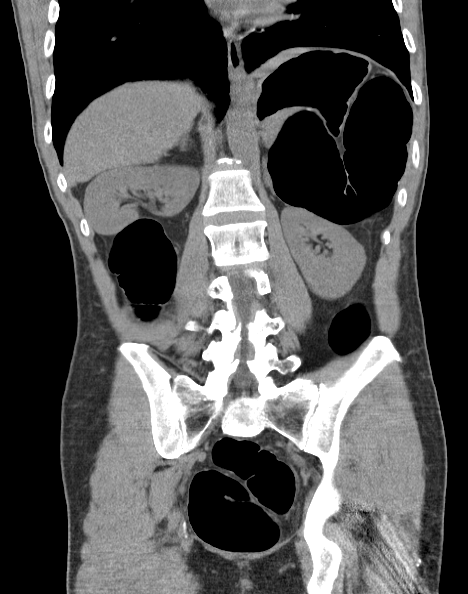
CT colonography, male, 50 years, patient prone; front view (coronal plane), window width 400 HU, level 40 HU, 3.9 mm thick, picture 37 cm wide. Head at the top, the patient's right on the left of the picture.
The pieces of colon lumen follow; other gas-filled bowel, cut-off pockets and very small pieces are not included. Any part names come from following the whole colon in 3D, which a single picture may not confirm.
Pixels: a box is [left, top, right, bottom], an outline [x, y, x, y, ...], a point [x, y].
5 separate pieces of colon lumen.
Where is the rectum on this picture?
Near the midline, outline [211, 471, 237, 483, 244, 491, 242, 497, 225, 491, 222, 499, 226, 503, 255, 507, 275, 526, 277, 535, 271, 545, 256, 550, 227, 549, 204, 540, 196, 532, 189, 513, 191, 485, 197, 475], 3.5 cm wide, filled with gas.
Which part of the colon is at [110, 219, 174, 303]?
Ascending colon, 4.4 cm wide, no fluid.
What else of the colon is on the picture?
Sigmoid colon, near the midline, outline [225, 439, 252, 443, 257, 447, 256, 454, 268, 453, 288, 468, 293, 478, 293, 495, 285, 510, 280, 511, 264, 504, 254, 494, 248, 481, 257, 475, 255, 471, 245, 477, 215, 461, 214, 450], 3.1 cm wide, filled with gas.
Left colic (splenic) flexure running into the transverse colon, on the patient's left, outline [375, 80, 396, 85, 411, 115, 408, 138, 398, 141, 404, 146, 403, 169, 388, 201, 348, 222, 338, 222, 285, 201, 275, 189, 268, 165, 270, 154, 287, 123, 306, 114, 318, 121, 334, 143, 345, 177, 342, 195, 348, 199, 349, 187, 360, 206, 359, 194, 345, 163, 346, 153, 353, 151, 345, 145, 344, 134, 362, 89], 5.4 cm wide, filled with gas.
Descending colon near the sigmoid colon, on the patient's left, [330, 309, 368, 350], 2.6 cm wide, gas only.